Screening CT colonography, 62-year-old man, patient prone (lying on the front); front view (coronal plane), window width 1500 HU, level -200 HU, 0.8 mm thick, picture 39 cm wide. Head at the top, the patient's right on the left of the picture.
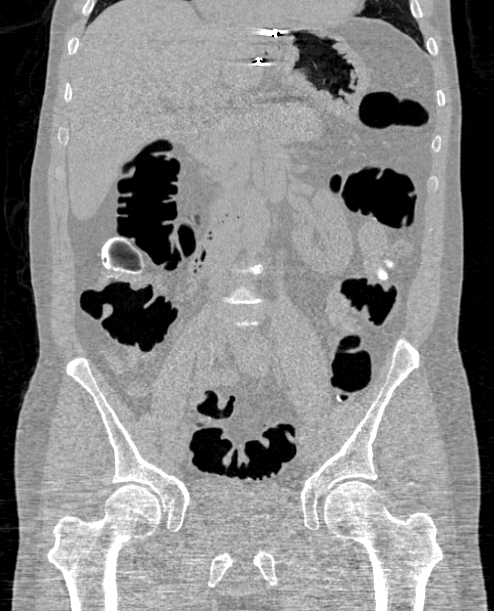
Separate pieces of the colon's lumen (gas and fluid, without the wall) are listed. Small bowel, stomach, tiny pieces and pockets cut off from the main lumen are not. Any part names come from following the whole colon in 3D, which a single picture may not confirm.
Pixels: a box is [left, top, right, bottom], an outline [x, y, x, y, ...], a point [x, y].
Colon lumen: 13 pieces.
1. Loop of colon, on the patient's right: outline [115, 282, 128, 283, 135, 292, 151, 286, 151, 297, 142, 304, 143, 309, 158, 297, 163, 297, 165, 303, 169, 302, 170, 309, 176, 310, 163, 338, 148, 350, 142, 350, 137, 341, 133, 344, 120, 342, 103, 327, 102, 322, 113, 313, 111, 303, 101, 304, 99, 317, 81, 306, 84, 292, 101, 292]; 3.0 cm wide; filled with gas.
2. Loop of colon, on the patient's right: [104, 238, 141, 272]; 2.3 cm wide; both gas and fluid.
3. Loop of colon, on the patient's right: outline [159, 140, 166, 141, 170, 148, 153, 150, 149, 155, 164, 156, 165, 161, 174, 159, 179, 164, 176, 180, 169, 182, 176, 186, 176, 192, 168, 193, 170, 198, 161, 201, 175, 203, 175, 217, 160, 222, 172, 225, 167, 235, 169, 251, 172, 254, 175, 248, 180, 258, 172, 269, 165, 267, 167, 260, 155, 263, 136, 244, 134, 236, 118, 231, 118, 217, 129, 215, 118, 213, 118, 208, 127, 206, 118, 200, 131, 198, 133, 194, 121, 192, 118, 183, 132, 178, 136, 171, 135, 165, 125, 166, 145, 147]; 3.0 cm wide; gas-filled, no fluid.
4. Loop of colon, on the patient's right: [178, 225, 194, 255]; 1.2 cm wide; gas-filled, no fluid.
5. Loop of colon, across the midline: outline [279, 425, 290, 425, 293, 429, 293, 435, 286, 429, 283, 432, 294, 445, 295, 453, 288, 461, 280, 463, 276, 473, 271, 471, 269, 476, 262, 474, 261, 479, 248, 475, 240, 478, 237, 475, 203, 471, 193, 463, 195, 454, 190, 444, 197, 431, 220, 429, 219, 438, 230, 442, 220, 462, 226, 472, 235, 450, 236, 467, 239, 469, 243, 463, 247, 468, 250, 459, 245, 451, 246, 443, 257, 441, 267, 449, 270, 440, 263, 434, 269, 429, 277, 429]; 2.4 cm wide; gas-filled, no fluid.
6. Loop of colon, on the patient's right: outline [210, 391, 213, 392, 216, 396, 216, 408, 220, 411, 218, 413, 218, 418, 207, 415, 206, 413, 199, 411, 198, 409, 198, 405, 204, 402, 209, 396, 209, 393, 206, 392]; 1.1 cm wide; gas-filled, no fluid.
7. Loop of colon, near the midline: [223, 396, 234, 417]; 0.6 cm wide; no fluid.
8. Loop of colon, on the patient's left: [330, 175, 340, 191]; 0.8 cm wide; gas only.
9. Loop of colon, on the patient's left: [331, 351, 370, 391]; 2.8 cm wide; gas only.
10. Loop of colon, on the patient's left: [339, 336, 359, 349]; 0.8 cm wide; gas only.
11. Loop of colon, on the patient's left: [342, 168, 415, 227]; 3.2 cm wide; filled with gas.
12. Loop of colon, on the patient's left: [360, 92, 427, 127]; 2.7 cm wide; filled with gas.
13. Loop of colon, on the patient's left: [377, 269, 387, 278]; 0.6 cm wide; filled with fluid, tagged bright, near 750 HU.